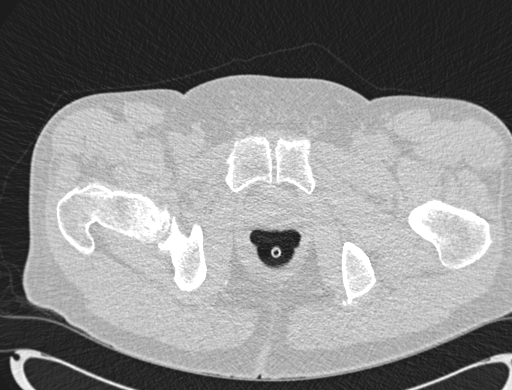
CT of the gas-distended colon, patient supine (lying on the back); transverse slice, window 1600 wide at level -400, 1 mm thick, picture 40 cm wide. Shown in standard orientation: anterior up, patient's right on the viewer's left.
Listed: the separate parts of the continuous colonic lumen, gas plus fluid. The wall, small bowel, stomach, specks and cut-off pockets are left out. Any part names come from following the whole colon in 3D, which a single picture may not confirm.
In pixels: boxes by their left, top, right and bottom edges, outlines as x,y pairs in turn, points as (x, y).
Height: about 21 cm below the iliac crests. The open lumen of the colon shows in one place.
| Part | Side | Place | Width | Content |
| --- | --- | --- | --- | --- |
| rectum | near the midline | outline (255,230,271,233,283,233,289,230,297,232,299,235,298,243,292,248,293,251,290,258,286,261,274,265,268,264,262,260,258,254,258,246,251,240,251,234) | 2.5 cm | no fluid |